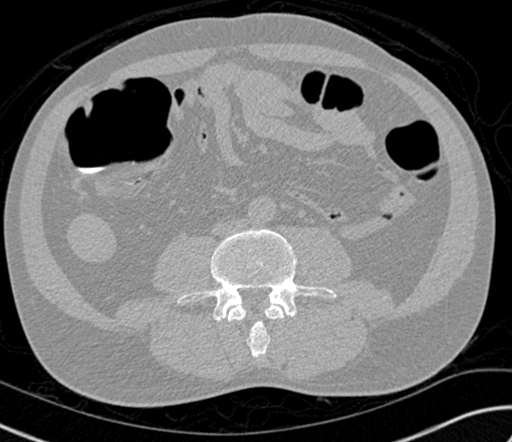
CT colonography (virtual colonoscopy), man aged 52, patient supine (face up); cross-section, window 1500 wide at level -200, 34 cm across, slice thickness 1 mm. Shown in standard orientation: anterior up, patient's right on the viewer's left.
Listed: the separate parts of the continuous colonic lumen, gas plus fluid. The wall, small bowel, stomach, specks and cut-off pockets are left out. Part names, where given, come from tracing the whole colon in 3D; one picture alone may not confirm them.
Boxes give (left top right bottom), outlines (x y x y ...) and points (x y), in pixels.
Height: about 2 cm above the iliac crests. 4 separate pieces of colon lumen.
Cecum near the ascending colon, on the patient's right, at (65 78 171 173): 4.7 cm wide, under 5% fluid, contrast-tagged, about 670 HU, up to 6 mm deep, fluid at (78 165 104 173). Transverse colon, on the patient's left, at (302 72 324 102): 1.3 cm wide, gas-filled, no fluid. Transverse colon, on the patient's left, at (323 75 362 110): 2.0 cm wide, no fluid. Descending colon, on the patient's left, at (386 121 438 169): 2.9 cm wide, gas-filled, no fluid.